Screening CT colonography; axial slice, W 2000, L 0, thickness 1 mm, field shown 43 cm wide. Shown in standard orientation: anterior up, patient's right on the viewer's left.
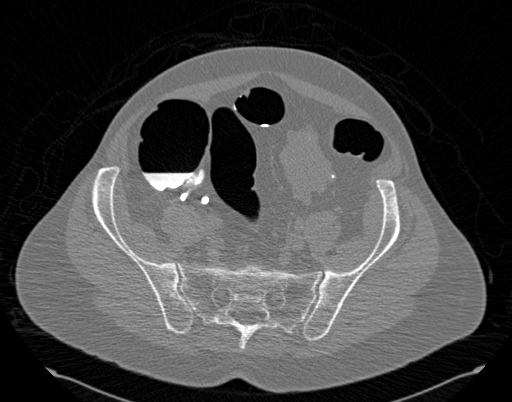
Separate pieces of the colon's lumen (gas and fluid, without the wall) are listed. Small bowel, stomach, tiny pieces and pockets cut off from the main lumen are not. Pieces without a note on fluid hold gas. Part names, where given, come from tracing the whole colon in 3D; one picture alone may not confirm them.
In pixels: boxes by their left, top, right and bottom edges, outlines as x,y pairs in turn, points as (x, y).
Position: supine (face up), as the fluid layers on the posterior side.
Height: about 6 cm below the iliac crests. The open lumen of the colon shows in 4 places.
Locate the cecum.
On the patient's right, (l=139, t=100, r=208, b=190), 5.2 cm wide, about 15% fluid, tagged (1030 HU), up to 19 mm deep, fluid at (l=143, t=168, r=199, b=190).
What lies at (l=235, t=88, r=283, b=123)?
Sigmoid colon, 2.9 cm wide, gas, with bright residue at its wall.
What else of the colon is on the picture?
Sigmoid colon, near the midline, (l=210, t=108, r=258, b=217), 3.8 cm wide.
Junction of the sigmoid and descending colon, on the patient's left, (l=334, t=119, r=383, b=160), 2.7 cm wide.